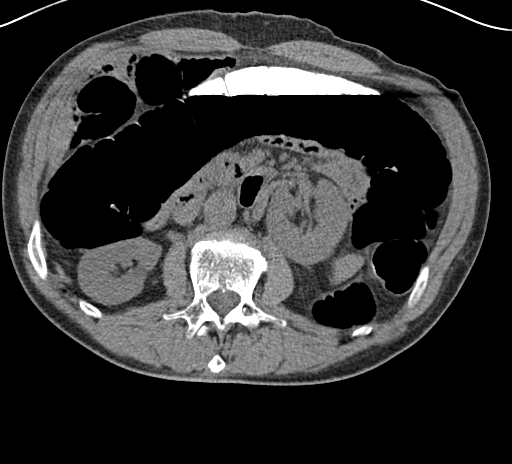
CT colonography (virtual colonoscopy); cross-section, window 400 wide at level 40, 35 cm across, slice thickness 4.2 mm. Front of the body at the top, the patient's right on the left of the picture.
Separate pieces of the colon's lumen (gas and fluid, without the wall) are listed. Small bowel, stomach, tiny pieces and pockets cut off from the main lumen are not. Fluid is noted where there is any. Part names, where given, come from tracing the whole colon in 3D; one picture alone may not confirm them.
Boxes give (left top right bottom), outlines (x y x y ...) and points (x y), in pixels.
The fluid lies against the front wall of the bowel, so the patient is prone.
Height: about 8 cm above the top of the iliac crests. Colon lumen: 4 pieces.
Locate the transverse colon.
Transverse colon running into the hepatic flexure, on the patient's right, outline (176 101 182 104 208 153 205 161 160 200 148 217 134 218 129 203 125 211 115 201 107 204 108 210 127 219 111 222 105 228 136 224 136 234 91 246 70 245 61 235 53 234 43 216 43 200 61 168 83 148 98 158 100 143 111 141 117 146 116 138 132 126 148 137 141 119 148 113 158 116), 4.8 cm wide; on the patient's left, outline (250 67 292 68 333 76 376 91 386 101 393 99 405 105 427 125 443 149 441 161 447 161 450 177 446 185 436 190 444 192 440 200 429 206 395 202 372 186 372 180 377 176 381 179 382 171 398 174 396 164 375 169 364 161 365 153 355 156 343 146 311 136 284 131 250 135 241 132 233 142 212 151 186 101 199 86), 4.5 cm wide, 20% of it is fluid, contrast-tagged, about 680 HU, up to 22 mm deep, fluid at (191 67 380 98); on the patient's left, (371 191 393 203), 0.5 cm wide.
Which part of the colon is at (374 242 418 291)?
Descending colon, 2.6 cm wide.
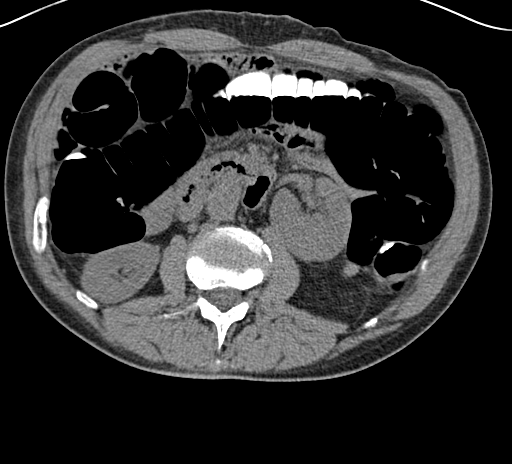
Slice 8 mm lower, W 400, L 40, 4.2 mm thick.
The open lumen of the colon shows in 5 places.
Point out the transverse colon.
On the patient's right, outline (184 111 191 114 202 136 194 159 190 162 183 153 182 156 187 165 177 172 149 130 162 127 182 154 183 151 168 125 174 122 177 116), 1.8 cm wide; near the midline, (195 108 209 129), 0.5 cm wide; on the patient's left, outline (251 73 338 81 359 93 355 116 364 98 381 103 376 127 388 104 402 106 397 133 411 116 426 132 423 141 432 138 440 148 442 164 423 182 441 171 443 176 421 190 404 186 398 196 381 193 391 175 403 184 400 172 338 130 314 127 313 97 305 124 296 120 297 97 290 119 275 114 272 97 266 118 251 124 240 123 228 99 235 125 215 128 207 109 235 79), 2.9 cm wide, fluid fills about 25%, tagged bright, near 710 HU, up to 20 mm deep, fluid at (216 73 359 101).
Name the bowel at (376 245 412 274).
Descending colon, 1.6 cm wide, gas, with bright residue at its wall.
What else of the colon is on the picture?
Hepatic flexure running into the ascending colon, on the patient's right, outline (141 132 147 135 173 177 139 203 126 203 122 194 114 197 121 209 127 209 120 211 121 216 133 214 142 220 141 236 95 251 62 249 53 236 58 219 52 213 52 203 67 157 81 154 89 159 85 150 98 151 110 172 122 181 105 151 118 147 139 173 123 144), 4.2 cm wide, a little fluid, tagged (780 HU), up to 5 mm deep, fluid at (67 154 83 160).
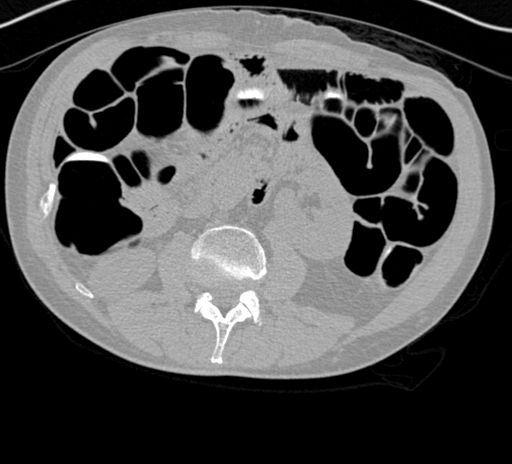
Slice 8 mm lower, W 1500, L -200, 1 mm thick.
Colon lumen: 8 pieces.
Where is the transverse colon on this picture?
Near the midline, (238 89 263 105), 0.8 cm wide, fluid fills about 80%, tagged bright, near 670 HU, up to 8 mm deep, fluid at (238 89 263 99); on the patient's left, (326 92 341 111), 0.9 cm wide, about 40% fluid, tagged (550 HU), up to 5 mm deep, fluid at (326 92 341 99); on the patient's left, (355 109 375 135), 1.3 cm wide; on the patient's left, (405 137 420 162), 0.8 cm wide.
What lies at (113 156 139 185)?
Hepatic flexure, 1.0 cm wide.
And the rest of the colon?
Hepatic flexure running into the ascending colon, on the patient's right, (55 153 141 254), 4.3 cm wide, about 5% fluid, tagged bright, near 860 HU, up to 7 mm deep, fluid at (69 153 106 162).
Hepatic flexure, on the patient's right, (132 152 148 177), 0.9 cm wide.
Descending colon, on the patient's left, outline (396 246 418 251 421 255 421 259 418 263 414 263 408 276 402 282 393 286 387 283 387 280 383 276 382 267), 1.9 cm wide.